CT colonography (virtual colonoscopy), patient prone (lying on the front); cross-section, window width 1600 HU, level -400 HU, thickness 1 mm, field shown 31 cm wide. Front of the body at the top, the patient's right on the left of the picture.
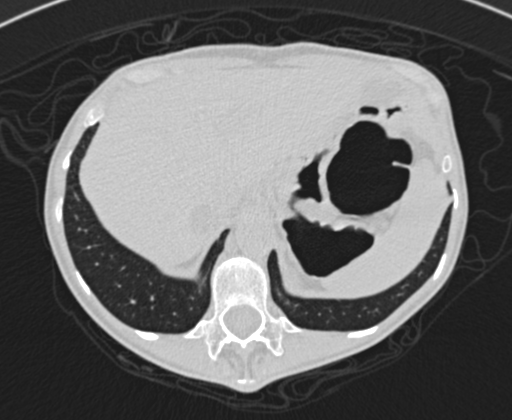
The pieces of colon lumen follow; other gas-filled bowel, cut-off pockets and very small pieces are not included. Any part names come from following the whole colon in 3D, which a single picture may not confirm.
Positions are pixels; a box gives two corners and an outline is an SVG path.
Level: about 14 cm above the iliac crests. One piece of colon lumen.
1. Left colic (splenic) flexure, on the patient's left: x1=327 y1=122 x2=411 y2=214; 4.0 cm wide; filled with gas.
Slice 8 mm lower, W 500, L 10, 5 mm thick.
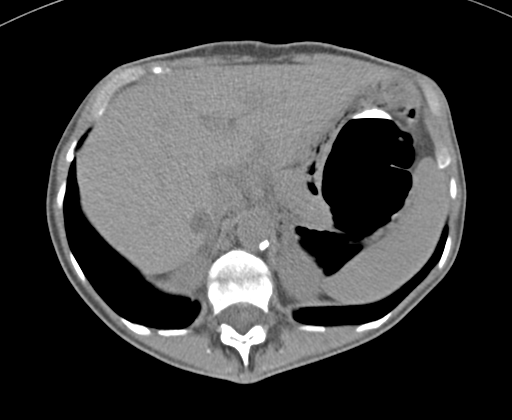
Colon lumen: one piece.
1. Left colic (splenic) flexure, on the patient's left: x1=323 y1=112 x2=411 y2=233; 4.0 cm wide; under 5% fluid, contrast-tagged, about 800 HU, up to 5 mm deep, fluid at x1=353 y1=112 x2=389 y2=120.
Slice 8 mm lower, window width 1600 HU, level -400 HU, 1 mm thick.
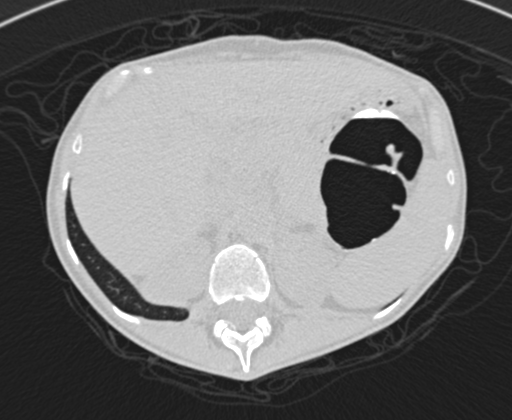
2 separate pieces of colon lumen.
1. Left colic (splenic) flexure, on the patient's left: x1=321 y1=159 x2=405 y2=247; 3.9 cm wide; gas only.
2. Left colic (splenic) flexure running into the transverse colon, on the patient's left: outline M366 109L395 115L418 141L421 157L410 179L398 169L404 152L397 151L392 142L384 147L390 158L389 165L368 164L345 154L331 152V144L339 132L354 115Z; 2.6 cm wide; about 10% fluid, tagged (910 HU), up to 7 mm deep, fluid at x1=353 y1=109 x2=397 y2=120.